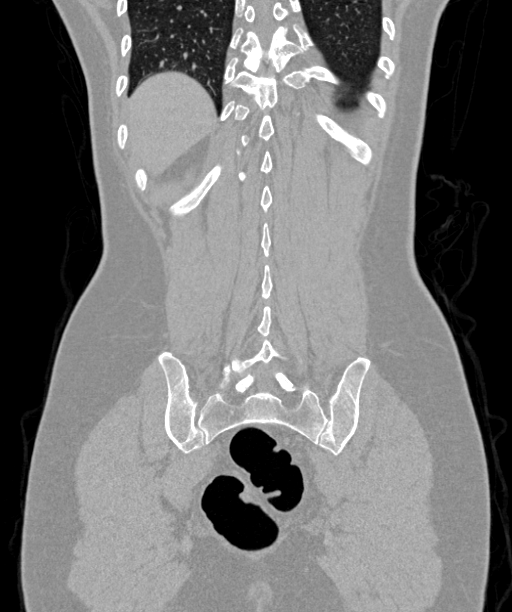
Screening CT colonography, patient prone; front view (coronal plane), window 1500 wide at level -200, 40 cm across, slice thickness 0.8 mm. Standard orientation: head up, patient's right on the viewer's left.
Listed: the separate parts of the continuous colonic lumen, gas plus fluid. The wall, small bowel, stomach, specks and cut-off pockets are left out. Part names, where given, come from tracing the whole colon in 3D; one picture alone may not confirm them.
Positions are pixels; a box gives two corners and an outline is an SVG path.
2 separate pieces of colon lumen.
Rectum, near the midline, at outline M219 476L238 480L243 486L237 496L244 504L258 507L275 524L276 536L267 546L258 549L239 548L214 527L202 507V498L206 488Z: 3.4 cm wide, no fluid. Sigmoid colon near the rectum, near the midline, at outline M248 428L266 434L275 442L272 451H286L290 457L289 464L298 468L302 491L297 503L289 510H280L269 501L282 493L280 489L263 491L264 486L255 485L251 473L233 459L230 451L232 439L238 432Z: 3.1 cm wide, no fluid.